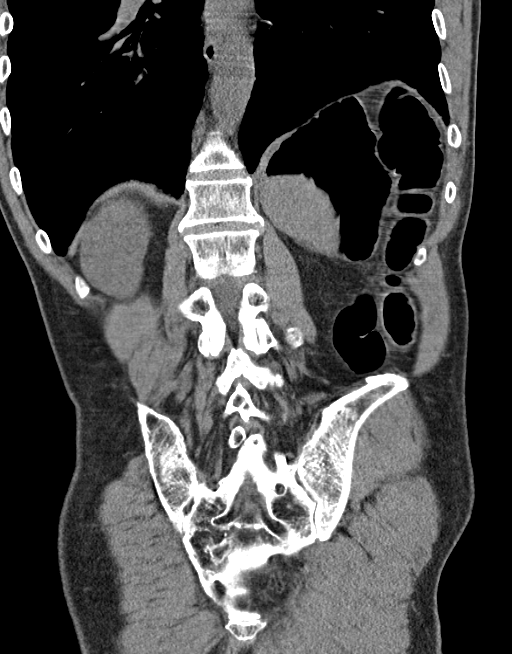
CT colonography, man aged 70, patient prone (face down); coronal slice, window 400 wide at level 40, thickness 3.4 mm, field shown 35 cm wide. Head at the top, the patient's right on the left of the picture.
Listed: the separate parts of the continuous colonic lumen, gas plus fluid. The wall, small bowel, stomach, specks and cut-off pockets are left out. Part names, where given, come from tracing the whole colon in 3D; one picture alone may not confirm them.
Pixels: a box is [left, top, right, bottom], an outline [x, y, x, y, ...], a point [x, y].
Colon lumen: 4 pieces.
1. Descending colon near the left colic (splenic) flexure, on the patient's left: [380, 97, 440, 186]; 3.6 cm wide; filled with gas.
2. Descending colon, on the patient's left: [385, 295, 412, 343]; 1.7 cm wide; filled with gas.
3. Descending colon, on the patient's left: outline [405, 220, 418, 220, 421, 223, 421, 238, 413, 245, 413, 252, 404, 265, 399, 268, 394, 268, 387, 260, 387, 257, 391, 253, 389, 247, 393, 240, 395, 229, 400, 227, 401, 223]; 1.6 cm wide; gas-filled, no fluid.
4. Descending colon, on the patient's left: [401, 195, 429, 211]; 1.1 cm wide; no fluid.